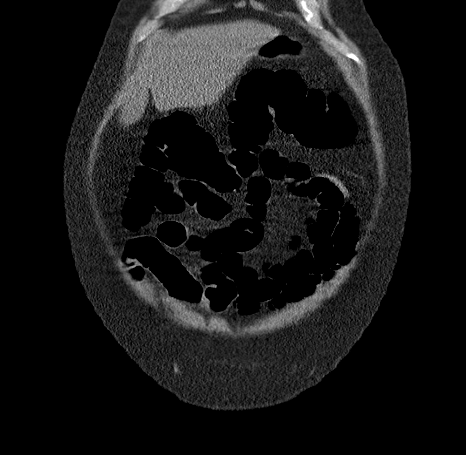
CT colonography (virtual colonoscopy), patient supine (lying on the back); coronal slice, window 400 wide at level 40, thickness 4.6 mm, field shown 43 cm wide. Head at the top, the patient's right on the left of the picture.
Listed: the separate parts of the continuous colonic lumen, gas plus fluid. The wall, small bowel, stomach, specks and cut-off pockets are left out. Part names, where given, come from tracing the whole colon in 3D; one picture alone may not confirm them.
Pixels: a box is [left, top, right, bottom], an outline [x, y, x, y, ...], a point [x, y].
Colon lumen: 6 pieces.
| Part | Side | Place | Width | Content |
| --- | --- | --- | --- | --- |
| transverse colon | on the patient's right | [124, 200, 152, 224] | 1.9 cm | gas-filled, no fluid |
| transverse colon | on the patient's right | [129, 180, 156, 202] | 1.7 cm | no fluid |
| transverse colon | on the patient's right | outline [141, 167, 147, 168, 157, 174, 161, 179, 160, 181, 156, 183, 150, 179, 143, 178, 137, 175] | 1.0 cm | no fluid |
| transverse colon | on the patient's right | outline [145, 147, 149, 149, 155, 149, 162, 154, 164, 161, 164, 167, 162, 169, 144, 163, 145, 156, 149, 158, 151, 157, 149, 153, 145, 151] | 1.2 cm | gas-filled, no fluid |
| transverse colon | on the patient's right | outline [176, 113, 194, 119, 193, 125, 202, 130, 199, 134, 210, 136, 216, 152, 221, 154, 225, 164, 238, 177, 237, 185, 220, 191, 208, 182, 205, 174, 201, 178, 188, 176, 169, 165, 171, 156, 166, 152, 170, 148, 167, 141, 161, 139, 159, 145, 148, 135, 163, 119, 169, 119] | 3.9 cm | gas-filled, no fluid |
| transverse colon near the splenic flexure | on the patient's left | outline [261, 70, 271, 71, 274, 76, 278, 71, 294, 72, 305, 86, 304, 98, 312, 90, 321, 92, 324, 115, 331, 109, 329, 98, 338, 98, 354, 127, 350, 140, 346, 134, 339, 146, 306, 145, 293, 131, 280, 127, 276, 107, 267, 101, 265, 108, 271, 127, 265, 131, 263, 142, 250, 140, 255, 149, 241, 146, 255, 162, 245, 174, 240, 172, 232, 160, 238, 148, 231, 130, 236, 123, 230, 107, 240, 101, 237, 91, 242, 79] | 3.4 cm | gas-filled, no fluid |